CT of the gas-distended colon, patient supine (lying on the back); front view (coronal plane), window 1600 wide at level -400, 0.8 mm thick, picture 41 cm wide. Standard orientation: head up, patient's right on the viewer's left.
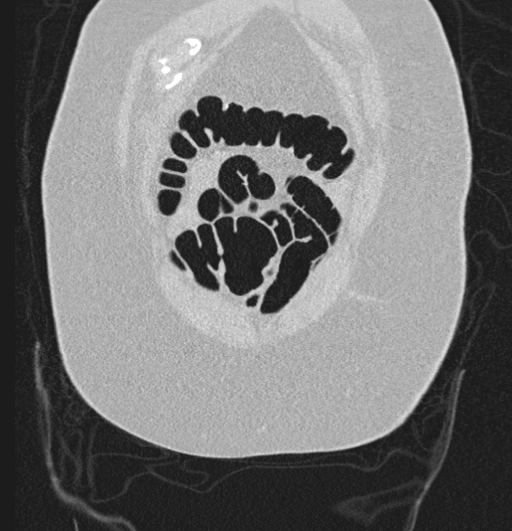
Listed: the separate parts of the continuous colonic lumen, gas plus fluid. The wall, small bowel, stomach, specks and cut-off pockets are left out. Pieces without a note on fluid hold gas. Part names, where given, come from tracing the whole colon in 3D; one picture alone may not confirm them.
Pixels: a box is [left, top, right, bottom], an outline [x, y, x, y, ...], a point [x, y].
The open lumen of the colon shows in 8 places.
Colon, on the patient's right, at [158, 190, 180, 214]: 1.5 cm wide. Colon, on the patient's right, at [160, 173, 184, 187]: 0.9 cm wide. Colon, on the patient's right, at [164, 159, 186, 172]: 0.9 cm wide. Colon, on the patient's right, at [171, 133, 195, 157]: 1.3 cm wide. Colon, on the patient's right, at [172, 252, 184, 268]: 0.4 cm wide. Colon, on the patient's right, at outline [204, 224, 211, 228, 216, 253, 219, 257, 216, 269, 207, 261, 205, 265, 218, 283, 217, 288, 214, 289, 197, 280, 191, 267, 176, 247, 177, 238, 183, 233, 191, 231, 200, 249, 202, 242, 198, 228]: 1.7 cm wide. Colon, across the midline, at outline [207, 96, 219, 98, 224, 112, 232, 102, 240, 105, 244, 113, 256, 107, 264, 113, 279, 112, 283, 117, 298, 114, 303, 118, 324, 118, 328, 130, 337, 127, 344, 134, 346, 140, 339, 153, 344, 155, 351, 150, 351, 159, 340, 174, 326, 177, 324, 172, 333, 163, 310, 169, 307, 162, 313, 154, 298, 157, 292, 143, 281, 145, 280, 130, 269, 145, 260, 138, 255, 144, 227, 144, 222, 136, 216, 141, 213, 130, 204, 126, 209, 143, 200, 146, 180, 127, 179, 121, 188, 110, 198, 117, 198, 102]: 2.9 cm wide. Colon, near the midline, at [214, 217, 276, 294]: 3.6 cm wide.